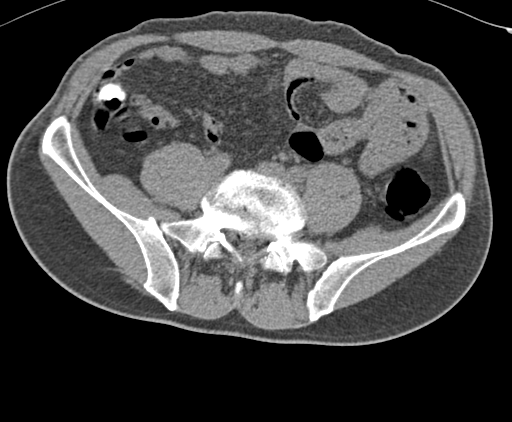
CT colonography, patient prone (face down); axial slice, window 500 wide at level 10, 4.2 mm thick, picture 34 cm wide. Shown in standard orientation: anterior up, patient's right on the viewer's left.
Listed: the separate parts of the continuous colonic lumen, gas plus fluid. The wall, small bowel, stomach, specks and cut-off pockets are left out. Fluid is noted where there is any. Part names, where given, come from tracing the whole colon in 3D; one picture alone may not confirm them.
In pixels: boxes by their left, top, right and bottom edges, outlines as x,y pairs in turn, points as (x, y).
Height: about 4 cm below the iliac crests. Colon lumen: 2 pieces.
Cecum, on the patient's right, at (l=111, t=86, r=120, b=102): 0.6 cm wide, about 90% fluid, contrast-tagged, about 860 HU, up to 9 mm deep, fluid at (l=111, t=86, r=120, b=99). Sigmoid-descending junction, on the patient's left, at (l=387, t=178, r=428, b=211): 1.9 cm wide.
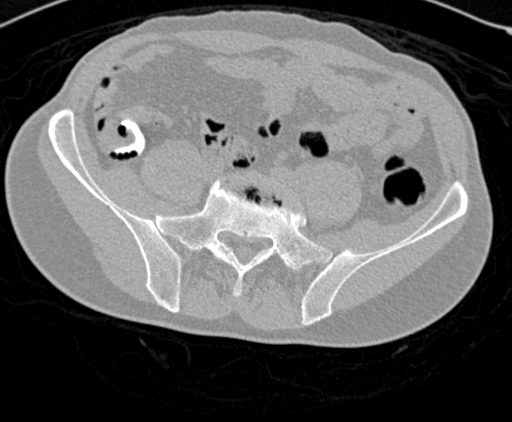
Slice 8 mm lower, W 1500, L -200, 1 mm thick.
Colon lumen: 2 pieces.
Sigmoid colon near the descending colon, on the patient's left, at (l=384, t=169, r=423, b=203): 1.9 cm wide. Sigmoid colon, on the patient's left, at (l=386, t=157, r=402, b=169): 0.6 cm wide.
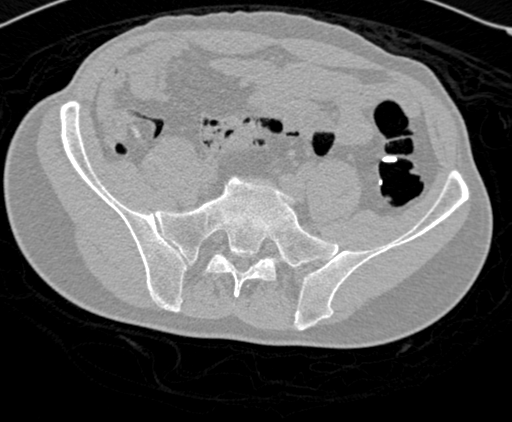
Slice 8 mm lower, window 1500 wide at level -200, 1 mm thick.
Colon lumen: 3 pieces.
Sigmoid colon, on the patient's left, at (l=374, t=101, r=411, b=137): 1.9 cm wide. Sigmoid colon, on the patient's left, at (l=380, t=159, r=422, b=205): 1.9 cm wide, gas-filled; some tagged residue lies along the wall. Sigmoid colon, on the patient's left, at (l=386, t=138, r=412, b=153): 0.8 cm wide.